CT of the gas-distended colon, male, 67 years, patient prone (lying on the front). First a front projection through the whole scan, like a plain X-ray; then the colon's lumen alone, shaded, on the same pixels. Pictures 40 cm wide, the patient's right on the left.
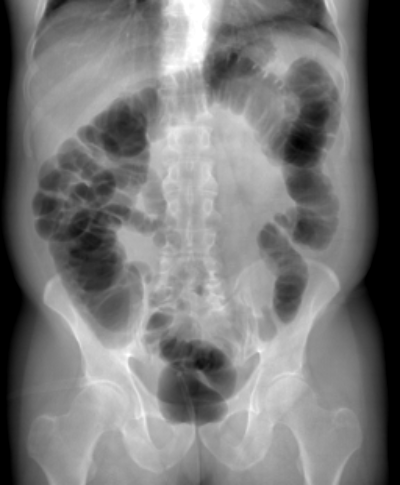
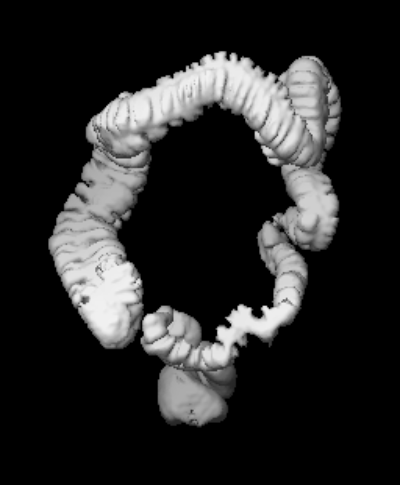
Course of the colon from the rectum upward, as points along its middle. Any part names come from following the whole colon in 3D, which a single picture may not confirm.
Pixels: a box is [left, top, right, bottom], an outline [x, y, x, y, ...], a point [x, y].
Rectum: [198, 418] -> [184, 387] -> [213, 382] -> [220, 380].
Rectosigmoid region: [220, 380] -> [201, 361] -> [172, 348].
Sigmoid colon: [172, 348] -> [184, 329] -> [160, 320] -> [151, 335] -> [177, 350] -> [209, 361] -> [229, 339] -> [260, 326] -> [287, 310].
Sigmoid-descending junction: [287, 310] -> [291, 289] -> [287, 261] -> [277, 255].
Descending colon: [277, 255] -> [280, 223] -> [307, 231] -> [315, 222] -> [310, 189] -> [297, 170] -> [310, 137] -> [321, 105] -> [315, 89].
Splenic flexure: [315, 89] -> [303, 80] -> [307, 118].
Transverse colon: [307, 118] -> [297, 148] -> [277, 126] -> [257, 93] -> [221, 78] -> [185, 95] -> [151, 114] -> [121, 124].
Right colic (hepatic) flexure: [121, 124] -> [119, 130] -> [121, 146].
Ascending colon: [121, 146] -> [111, 182] -> [94, 217] -> [82, 243] -> [84, 250].
Upper cecum or lowest ascending colon: [84, 250] -> [96, 275].
Cecum: [96, 275] -> [106, 303] -> [113, 310].
Length along the centre, lowest rectum to cecum: 155 cm. It holds 1,850 mL of gas and 40 mL of fluid. The lumen is widest in the cecum (4.4 cm). The splenic flexure is 18 cm and the hepatic flexure 12 cm above the top of the iliac crests.